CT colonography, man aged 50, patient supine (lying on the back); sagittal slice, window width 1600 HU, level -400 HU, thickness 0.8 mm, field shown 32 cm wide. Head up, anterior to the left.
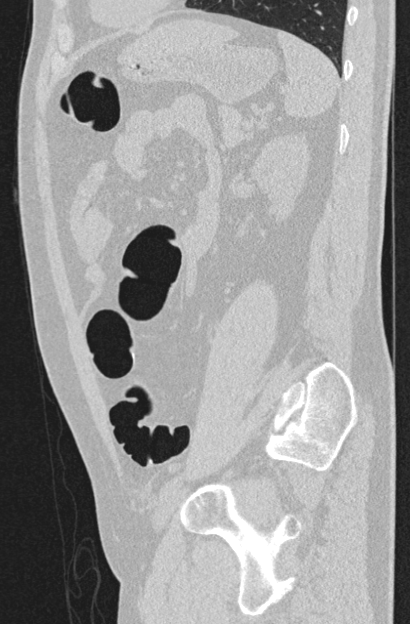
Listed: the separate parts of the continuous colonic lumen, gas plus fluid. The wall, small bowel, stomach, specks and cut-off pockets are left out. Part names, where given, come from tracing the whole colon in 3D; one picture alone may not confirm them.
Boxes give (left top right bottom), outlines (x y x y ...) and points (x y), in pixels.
The plane lies 6 cm left of the midline. 5 separate pieces of colon lumen.
1. Transverse colon: (61 95 67 112); 0.5 cm wide; gas only.
2. Transverse colon near the splenic flexure: (68 72 119 130); 2.6 cm wide; no fluid.
3. Sigmoid colon: (87 310 131 377); 3.3 cm wide; gas only.
4. Sigmoid colon: outline (134 387 142 389 149 402 149 411 136 422 139 428 147 427 151 436 157 426 166 426 171 435 175 428 181 426 186 426 191 432 190 439 180 452 160 462 154 462 148 455 145 465 142 465 125 450 124 442 119 443 114 433 115 425 110 419 110 410 121 402 136 403 139 400 136 397 126 396); 2.2 cm wide; a trace of fluid.
5. Sigmoid colon: (119 225 180 319); 3.6 cm wide; gas-filled, no fluid.